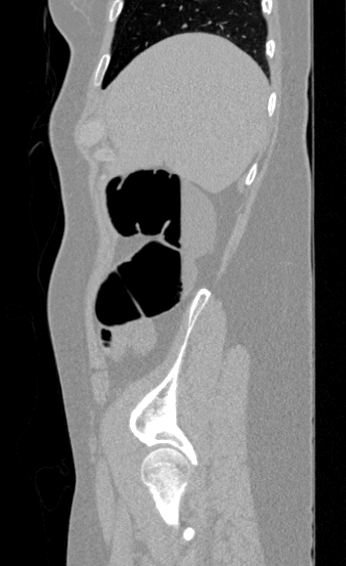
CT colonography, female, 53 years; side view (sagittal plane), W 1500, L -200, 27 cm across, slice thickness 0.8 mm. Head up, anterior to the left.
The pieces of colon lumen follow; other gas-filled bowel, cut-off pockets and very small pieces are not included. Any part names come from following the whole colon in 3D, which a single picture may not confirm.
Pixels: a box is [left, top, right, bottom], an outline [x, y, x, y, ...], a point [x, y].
The fluid lies against the back wall of the bowel, so the patient is supine (face up).
The plane lies 11 cm right of the midline. Colon lumen: one piece.
Stretch from the right colic (hepatic) flexure to the upper cecum or lowest ascending colon at outline [141, 170, 151, 170, 153, 174, 162, 170, 168, 178, 176, 175, 180, 181, 188, 180, 196, 186, 213, 208, 214, 241, 212, 248, 196, 259, 200, 274, 193, 288, 180, 295, 172, 306, 148, 316, 127, 289, 139, 316, 106, 324, 97, 316, 96, 301, 109, 275, 113, 272, 119, 276, 118, 267, 130, 262, 149, 243, 178, 249, 165, 240, 170, 219, 153, 234, 142, 232, 136, 221, 137, 232, 129, 235, 119, 232, 112, 221, 107, 204, 109, 182, 119, 177, 115, 187, 119, 190, 130, 174]: 4.7 cm wide, fluid fills about 25%, untagged (20 HU), up to 31 mm deep, fluid at [177, 180, 216, 296].